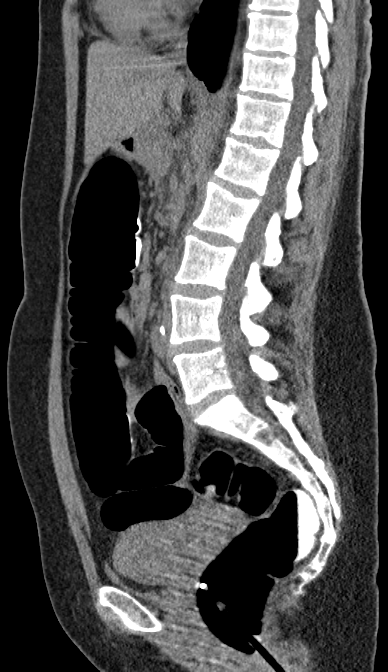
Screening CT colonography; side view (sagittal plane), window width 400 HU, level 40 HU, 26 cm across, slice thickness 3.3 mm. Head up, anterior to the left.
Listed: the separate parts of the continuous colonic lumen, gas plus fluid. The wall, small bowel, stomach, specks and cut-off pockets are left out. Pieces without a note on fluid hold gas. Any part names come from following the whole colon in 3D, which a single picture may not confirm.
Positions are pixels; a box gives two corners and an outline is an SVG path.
Position: supine (face up), as the fluid layers on the back side.
The plane lies in the midline. Colon lumen: 7 pieces.
Transverse colon at x1=70 y1=160 x2=141 y2=493: 4.5 cm wide, a little fluid, tagged bright, near 480 HU, up to 6 mm deep, fluid at x1=133 y1=220 x2=141 y2=262. Rectum at outline M200 588L216 609L214 611L223 615L243 639V643L250 648V652L227 643L214 631V627L210 625L206 615L203 613Z: 1.1 cm wide, gas, with bright residue at its wall. Rectum near the sigmoid colon at outline M296 491L320 500L327 517L318 528L294 529L314 532L313 547L303 558L290 559L283 574L263 573L271 583L262 597L254 632L207 581L201 582L212 564L237 539L253 524L272 520L285 497Z: 3.5 cm wide, 20% of it is fluid, tagged bright, near 370 HU, up to 23 mm deep, fluid at x1=294 y1=493 x2=327 y2=528 and x1=294 y1=530 x2=314 y2=559. Sigmoid colon at outline M216 452L225 455L230 461V466L227 470L225 486L222 492H219V484L216 480L206 483L202 471V467L204 464L207 462L211 455L215 454Z: 1.6 cm wide. Sigmoid colon at x1=230 y1=466 x2=243 y2=492: 0.5 cm wide. Sigmoid colon near the rectum at x1=243 y1=469 x2=273 y2=513: 2.0 cm wide. Colon at x1=254 y1=642 x2=282 y2=671: 0.3 cm wide.